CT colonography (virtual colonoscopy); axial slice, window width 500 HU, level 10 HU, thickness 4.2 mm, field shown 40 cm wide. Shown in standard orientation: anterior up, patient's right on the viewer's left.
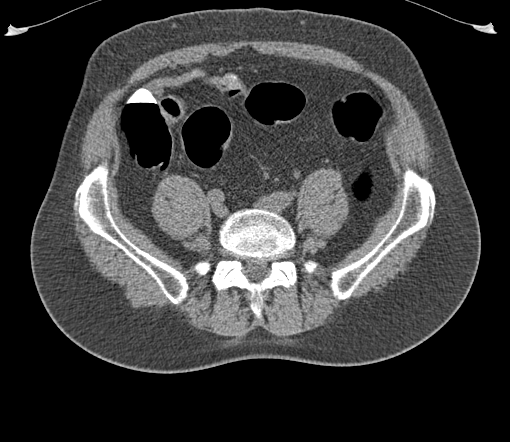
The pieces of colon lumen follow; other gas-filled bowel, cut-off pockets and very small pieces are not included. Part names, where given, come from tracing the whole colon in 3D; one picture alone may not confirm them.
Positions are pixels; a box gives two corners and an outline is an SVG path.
Position: prone (face down), as the fluid layers on the front side.
Height: about 3 cm below the top of the iliac crests. 4 separate pieces of colon lumen.
Cecum, on the patient's right, at x1=123 y1=89 x2=170 y2=167: 3.0 cm wide, 15% of it is fluid, tagged bright, near 1080 HU, up to 13 mm deep, fluid at x1=128 y1=89 x2=156 y2=105. Sigmoid colon, on the patient's right, at x1=183 y1=108 x2=229 y2=165: 3.1 cm wide, filled with gas. Sigmoid colon, near the midline, at x1=246 y1=84 x2=303 y2=122: 2.7 cm wide, gas-filled, no fluid. Sigmoid colon, on the patient's left, at x1=334 y1=94 x2=378 y2=140: 2.8 cm wide, no fluid.